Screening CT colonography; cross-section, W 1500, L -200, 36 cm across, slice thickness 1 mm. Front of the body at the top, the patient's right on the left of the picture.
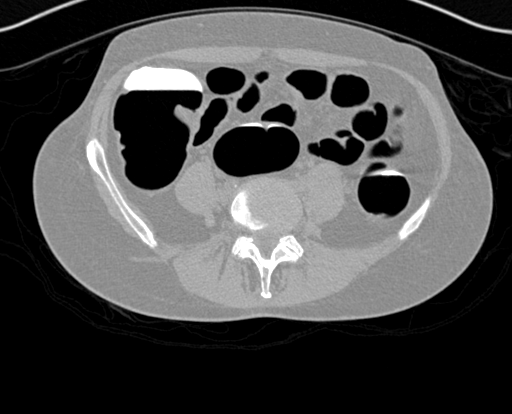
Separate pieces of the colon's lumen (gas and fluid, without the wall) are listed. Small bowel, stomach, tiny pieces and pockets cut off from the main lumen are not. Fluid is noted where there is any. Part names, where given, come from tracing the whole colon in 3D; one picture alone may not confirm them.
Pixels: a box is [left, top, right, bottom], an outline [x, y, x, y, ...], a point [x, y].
The fluid lies against the anterior wall of the bowel, so the patient is prone (lying on the front).
Level: about 1 cm below the top of the iliac crests. 3 separate pieces of colon lumen.
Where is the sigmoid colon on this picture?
Near the midline, [214, 123, 298, 175], 3.4 cm wide, almost all gas.
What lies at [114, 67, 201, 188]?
Cecum near the ascending colon, 4.3 cm wide, about 20% fluid, contrast-tagged, about 740 HU, up to 19 mm deep, fluid at [126, 67, 201, 93].
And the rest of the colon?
Junction of the sigmoid and descending colon, on the patient's left, [358, 176, 408, 214], 2.6 cm wide, gas-filled; some tagged residue lies along the wall.